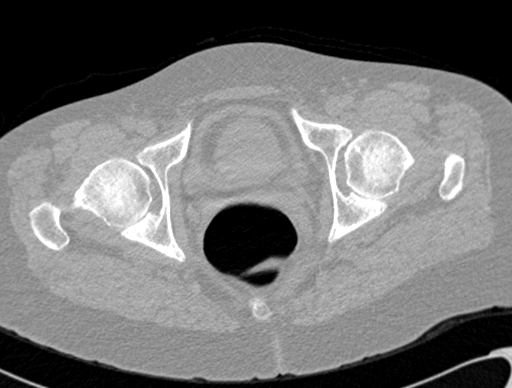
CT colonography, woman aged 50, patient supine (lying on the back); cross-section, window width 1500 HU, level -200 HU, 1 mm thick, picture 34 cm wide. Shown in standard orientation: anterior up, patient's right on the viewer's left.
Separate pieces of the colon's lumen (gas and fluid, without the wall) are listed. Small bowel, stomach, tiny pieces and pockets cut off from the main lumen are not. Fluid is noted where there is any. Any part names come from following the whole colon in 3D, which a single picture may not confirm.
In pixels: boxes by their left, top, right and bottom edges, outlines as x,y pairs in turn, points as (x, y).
Level: about 15 cm below the top of the iliac crests. The open lumen of the colon shows in 2 places.
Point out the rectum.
Near the midline, (l=204, t=205, r=296, b=275), 4.1 cm wide; near the midline, (l=243, t=272, r=276, b=284), 0.7 cm wide.